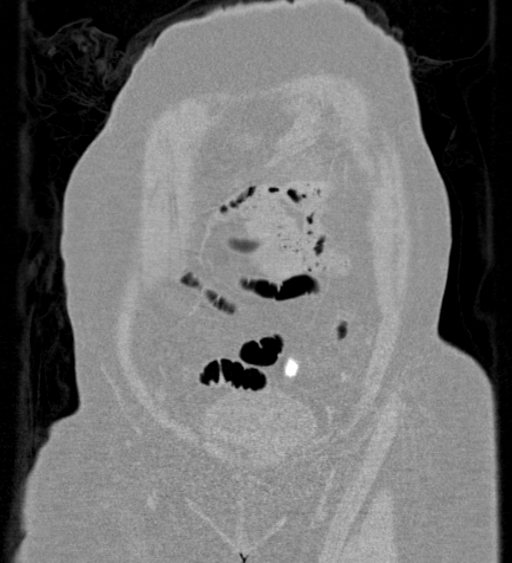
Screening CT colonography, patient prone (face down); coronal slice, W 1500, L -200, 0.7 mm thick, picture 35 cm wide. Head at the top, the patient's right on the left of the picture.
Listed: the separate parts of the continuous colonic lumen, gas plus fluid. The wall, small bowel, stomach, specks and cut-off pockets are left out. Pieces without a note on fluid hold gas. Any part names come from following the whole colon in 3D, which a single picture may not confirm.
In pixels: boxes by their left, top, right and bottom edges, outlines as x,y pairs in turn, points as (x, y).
One piece of colon lumen.
1. Sigmoid colon, near the midline: (l=286, t=361, r=297, b=375); 0.7 cm wide; filled with fluid, contrast-tagged, about 810 HU.